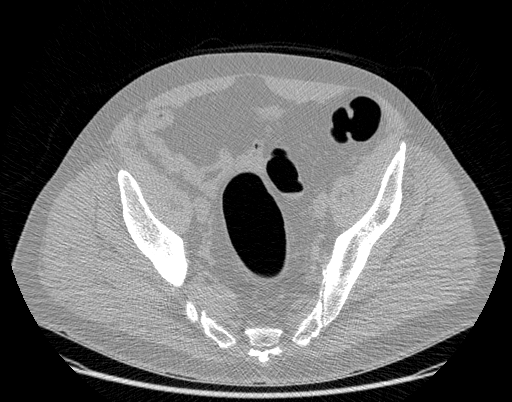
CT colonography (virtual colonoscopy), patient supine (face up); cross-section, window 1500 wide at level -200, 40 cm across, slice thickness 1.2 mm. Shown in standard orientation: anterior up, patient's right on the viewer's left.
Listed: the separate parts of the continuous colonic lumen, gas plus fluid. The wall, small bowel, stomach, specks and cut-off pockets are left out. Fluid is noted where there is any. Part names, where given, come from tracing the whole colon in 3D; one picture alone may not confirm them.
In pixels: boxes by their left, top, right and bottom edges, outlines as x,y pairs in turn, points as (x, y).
Height: about 10 cm below the top of the iliac crests. 3 separate pieces of colon lumen.
| Part | Side | Place | Width |
| --- | --- | --- | --- |
| upper rectum or lowest sigmoid colon | near the midline | (l=223, t=173, r=285, b=275) | 4.3 cm |
| sigmoid colon | near the midline | outline (276,149,283,151,285,158,294,167,297,173,296,181,301,186,300,190,283,191,277,187,268,174,267,164,276,155,273,152) | 2.0 cm |
| sigmoid colon | on the patient's left | (l=332, t=97, r=379, b=141) | 2.1 cm |
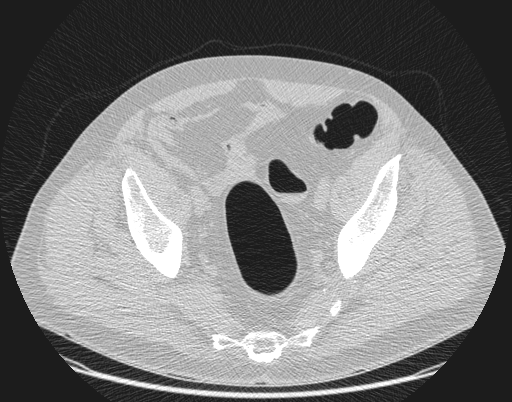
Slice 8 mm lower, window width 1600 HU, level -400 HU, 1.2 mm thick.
3 separate pieces of colon lumen.
| Part | Side | Place | Width | Content |
| --- | --- | --- | --- | --- |
| rectum near the sigmoid colon | near the midline | (l=226, t=182, r=296, b=293) | 4.5 cm | gas |
| sigmoid colon | near the midline | outline (275,160,284,164,288,171,304,184,305,189,301,191,302,197,299,200,287,200,282,195,281,191,274,189,271,185,269,179,269,166,270,163) | 1.8 cm | fluid fills about 20%, not tagged, about 50 HU, up to 8 mm deep, fluid at (l=282, t=192, r=302, b=201) |
| sigmoid colon | on the patient's left | outline (358,102,368,103,376,113,375,122,367,135,363,137,354,133,351,144,346,147,329,148,324,141,316,139,315,129,320,125,325,133,327,131,328,127,325,122,327,119,333,119,332,112,336,107,348,104,352,108) | 2.3 cm | gas |
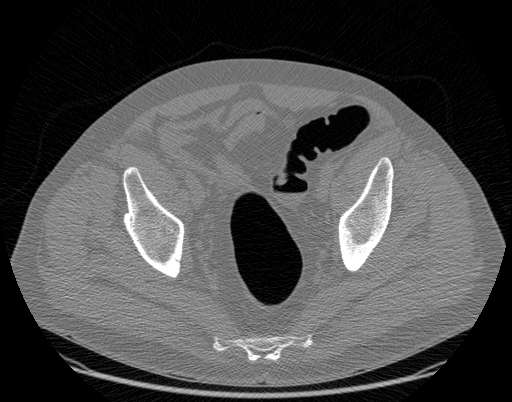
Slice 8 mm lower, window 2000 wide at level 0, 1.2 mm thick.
The open lumen of the colon shows in 2 places.
| Part | Side | Place | Width | Content |
| --- | --- | --- | --- | --- |
| rectum near the sigmoid colon | near the midline | (l=231, t=193, r=301, b=303) | 4.7 cm | gas |
| sigmoid colon | on the patient's left | outline (351,106,362,107,366,111,366,125,348,144,338,149,327,147,321,151,315,145,312,150,316,155,312,159,302,153,297,154,305,170,301,173,290,172,306,183,306,189,300,200,283,201,279,196,280,191,274,186,280,188,289,179,286,171,288,154,299,129,320,118,323,118,327,126,330,115,336,115,341,109) | 2.3 cm | fluid fills about 5%, untagged (40 HU), up to 9 mm deep, fluid at (l=279, t=191, r=303, b=201) |